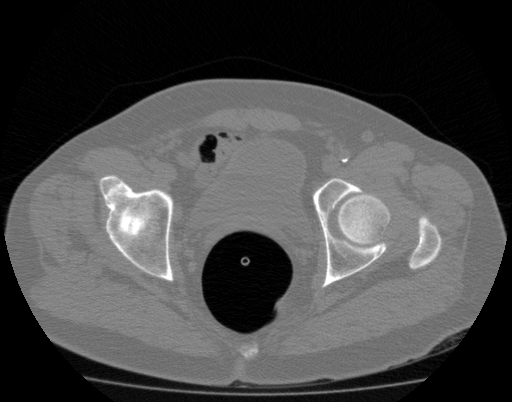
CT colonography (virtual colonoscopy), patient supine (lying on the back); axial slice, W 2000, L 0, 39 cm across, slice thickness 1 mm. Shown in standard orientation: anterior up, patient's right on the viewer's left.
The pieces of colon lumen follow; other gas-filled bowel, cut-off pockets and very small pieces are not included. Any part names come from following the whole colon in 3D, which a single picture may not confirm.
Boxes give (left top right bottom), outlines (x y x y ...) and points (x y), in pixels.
The slice lies about 14 cm below the iliac crests. One piece of colon lumen.
Rectum, near the midline, at (202 232 291 332): 6.2 cm wide, filled with gas.
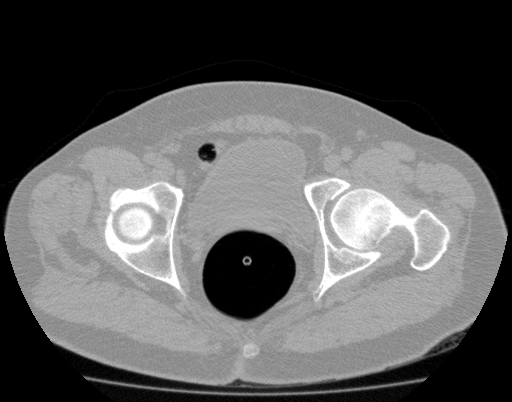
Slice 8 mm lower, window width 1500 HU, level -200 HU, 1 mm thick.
The open lumen of the colon shows in one place.
Rectum, near the midline, at (203 231 294 318): 6.3 cm wide, gas only.
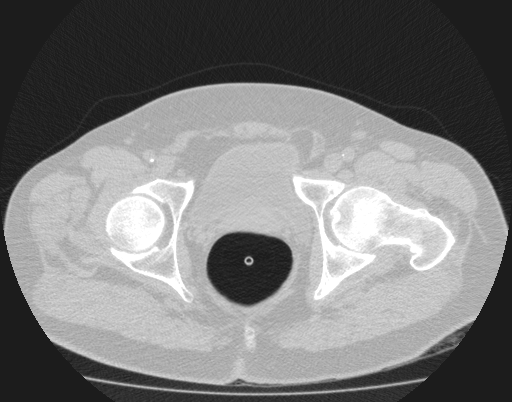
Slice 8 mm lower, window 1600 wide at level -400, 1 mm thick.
Colon lumen: one piece.
Rectum, near the midline, at (208 233 291 303): 5.2 cm wide, no fluid.